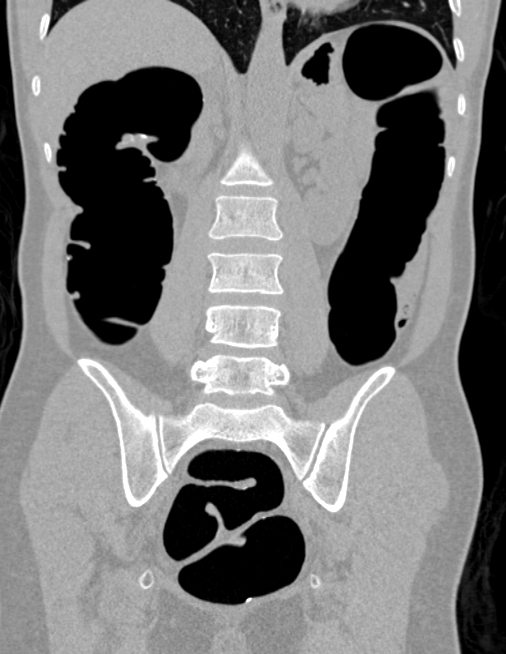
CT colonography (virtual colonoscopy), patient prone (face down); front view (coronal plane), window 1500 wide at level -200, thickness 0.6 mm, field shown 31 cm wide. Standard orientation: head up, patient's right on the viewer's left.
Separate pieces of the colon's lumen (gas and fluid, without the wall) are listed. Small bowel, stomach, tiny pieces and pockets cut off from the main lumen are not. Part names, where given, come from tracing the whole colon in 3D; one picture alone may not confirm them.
In pixels: boxes by their left, top, right and bottom edges, outlines as x,y pairs in turn, points as (x, y).
The open lumen of the colon shows in 5 places.
1. Loop of colon, on the patient's right: outline (147,68,187,74,202,102,186,147,173,160,150,152,147,146,159,138,149,133,123,132,114,145,137,149,149,159,154,174,141,180,155,181,162,192,172,247,161,266,160,294,150,318,145,323,102,319,135,329,127,340,111,344,85,323,75,304,80,292,67,287,73,257,68,245,89,249,91,244,71,238,72,223,84,209,61,186,59,172,67,167,58,165,57,153,60,136,67,133,65,121,85,90); 5.3 cm wide; gas only.
2. Loop of colon, near the midline: outline (213,450,253,452,270,458,281,475,282,498,276,507,257,511,232,529,226,528,217,506,208,500,203,508,215,518,214,536,200,549,175,559,164,545,164,529,184,486,224,486,244,491,257,483,254,477,229,481,191,475,188,469,193,459); 2.8 cm wide; no fluid.
3. Rectum, near the midline: outline (275,516,289,518,302,535,303,560,289,584,247,597,243,602,226,603,194,596,179,583,184,567,219,547,244,546,244,533,249,527); 3.7 cm wide; filled with gas.
4. Loop of colon, on the patient's left: outline (418,93,433,94,437,116,443,124,442,141,437,144,444,150,442,180,416,251,404,262,401,273,388,279,395,295,393,341,379,357,354,365,342,357,330,337,329,282,358,218,363,189,371,175,376,137,388,128,379,126,378,112,386,103); 4.4 cm wide; gas only.
5. Loop of colon, on the patient's left: (l=343, t=25, r=441, b=100); 4.3 cm wide; filled with gas.